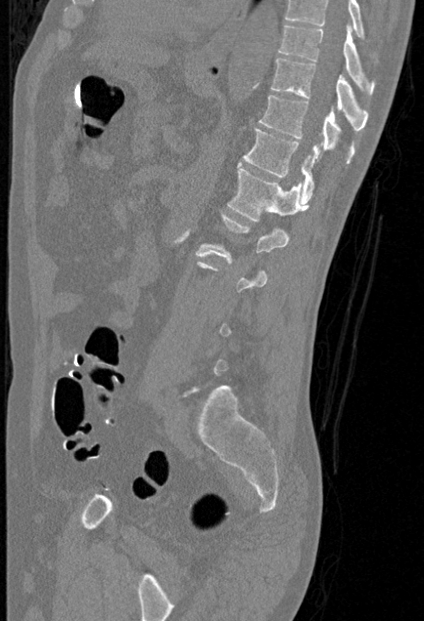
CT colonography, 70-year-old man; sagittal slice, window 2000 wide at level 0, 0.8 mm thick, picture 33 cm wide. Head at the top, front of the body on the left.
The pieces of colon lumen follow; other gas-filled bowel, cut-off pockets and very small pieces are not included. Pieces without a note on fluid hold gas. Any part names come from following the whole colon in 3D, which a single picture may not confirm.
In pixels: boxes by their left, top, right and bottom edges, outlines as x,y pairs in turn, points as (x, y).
Position: prone (lying on the front), as the fluid layers on the anterior side.
The plane lies 2 cm left of the midline. The open lumen of the colon shows in 9 places.
1. Sigmoid colon: outline (61,378,71,379,77,382,81,388,83,412,82,419,77,426,84,427,89,424,90,428,85,432,83,429,76,429,67,436,57,420,52,417,52,391); 2.5 cm wide; gas, with bright residue at its wall.
2. Transverse colon: outline (91,76,102,79,109,87,111,96,115,94,114,87,123,94,122,104,106,123,100,118,81,111,75,99,76,86,85,78); 2.7 cm wide; 10% of it is fluid, tagged (1810 HU), fluid at (l=75, t=85, r=85, b=111).
3. Sigmoid colon: (l=75, t=445, r=98, b=459); 0.7 cm wide; gas-filled; some tagged residue lies along the wall.
4. Transverse colon: (l=85, t=125, r=102, b=135); 0.7 cm wide.
5. Sigmoid colon: (l=85, t=328, r=117, b=364); 2.1 cm wide.
6. Sigmoid colon: outline (97,369,110,370,121,375,123,380,121,382,115,374,112,374,109,377,112,383,112,388,109,389,101,383,93,380,91,374); 1.1 cm wide; gas, with bright residue at its wall.
7. Sigmoid colon: outline (138,478,141,478,155,491,152,494,147,495,145,497,140,497,137,495,134,491,133,486,134,482); 1.2 cm wide.
8. Sigmoid colon: (l=145, t=451, r=167, b=485); 1.7 cm wide.
9. Rectum: (l=193, t=495, r=224, b=527); 2.2 cm wide.